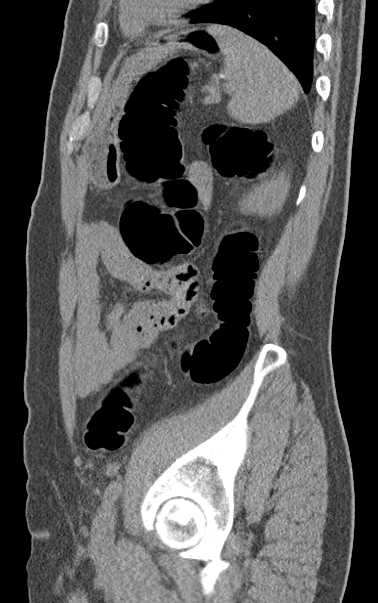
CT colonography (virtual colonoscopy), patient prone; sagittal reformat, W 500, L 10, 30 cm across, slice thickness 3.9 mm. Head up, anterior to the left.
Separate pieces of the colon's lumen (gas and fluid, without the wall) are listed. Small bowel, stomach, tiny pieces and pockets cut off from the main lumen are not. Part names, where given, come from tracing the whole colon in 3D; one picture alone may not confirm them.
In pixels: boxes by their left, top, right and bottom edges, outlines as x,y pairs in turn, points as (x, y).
The plane lies 9 cm left of the midline. Colon lumen: 8 pieces.
| Part | Place | Width | Content |
| --- | --- | --- | --- |
| sigmoid colon | outline (116,396,121,398,122,400,118,402,118,405,130,415,131,422,124,430,116,426,112,428,114,433,121,439,117,446,112,448,105,445,91,447,86,441,86,436,91,431,90,423,105,403,110,398) | 1.8 cm | filled with gas |
| left colic (splenic) flexure running into the transverse colon | (l=120, t=60, r=187, b=179) | 4.0 cm | no fluid |
| transverse colon | outline (134,203,155,209,156,216,167,215,171,225,190,246,188,251,175,252,165,259,156,258,151,263,133,253,124,239,120,222,124,211) | 3.4 cm | gas only |
| transverse colon | (l=167, t=181, r=194, b=207) | 1.9 cm | filled with gas |
| transverse colon | (l=179, t=211, r=202, b=244) | 1.5 cm | no fluid |
| descending colon near the sigmoid colon | outline (238,233,246,233,255,241,253,249,237,249,253,254,257,262,256,269,250,270,254,276,249,277,253,284,246,299,250,305,248,321,242,326,246,331,244,346,230,371,213,381,198,381,191,375,195,348,202,341,211,346,212,336,227,323,214,307,217,300,212,297,212,291,219,281,214,265,225,240) | 2.8 cm | gas only |
| descending colon | (l=205, t=128, r=221, b=141) | 0.7 cm | no fluid |
| descending colon | (l=210, t=128, r=271, b=175) | 3.3 cm | no fluid |